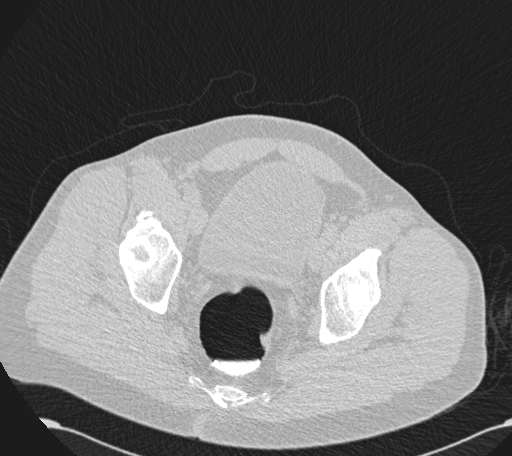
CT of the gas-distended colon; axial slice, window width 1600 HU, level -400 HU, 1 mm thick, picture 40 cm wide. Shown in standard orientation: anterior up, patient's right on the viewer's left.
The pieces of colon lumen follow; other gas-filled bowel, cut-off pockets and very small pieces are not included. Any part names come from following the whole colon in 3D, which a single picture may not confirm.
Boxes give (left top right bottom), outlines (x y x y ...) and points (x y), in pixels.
Patient supine (face up): fluid settles along the posterior wall.
Level: about 12 cm below the iliac crests. Colon lumen: one piece.
1. Colon, near the midline: (200 287 271 375); 4.7 cm wide; about 15% fluid, tagged bright, near 620 HU, up to 14 mm deep, fluid at (212 358 260 375).
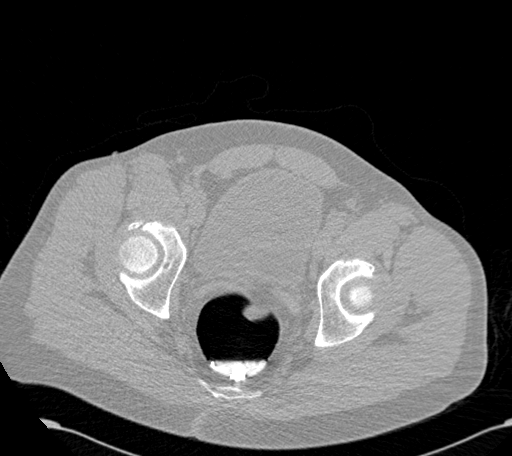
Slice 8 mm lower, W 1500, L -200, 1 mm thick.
The open lumen of the colon shows in one place.
1. Colon, near the midline: (197 295 278 381); 4.6 cm wide; about 20% fluid, contrast-tagged, about 620 HU, up to 19 mm deep, fluid at (209 358 265 381).
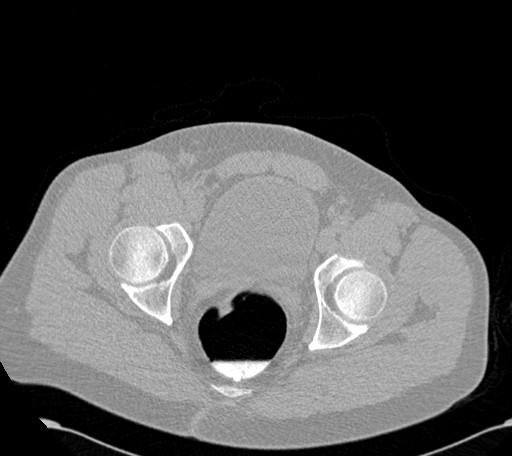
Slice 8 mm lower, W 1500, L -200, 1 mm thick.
One piece of colon lumen.
1. Colon, near the midline: (199 293 285 380); 5.2 cm wide; about 20% fluid, contrast-tagged, about 560 HU, up to 17 mm deep, fluid at (211 359 270 380).